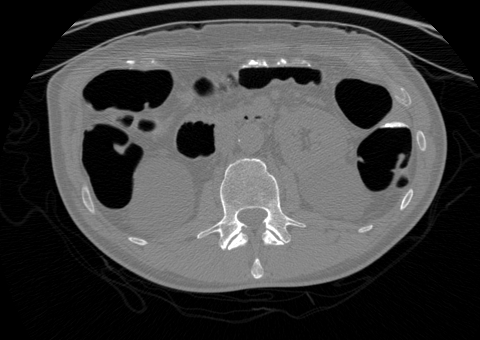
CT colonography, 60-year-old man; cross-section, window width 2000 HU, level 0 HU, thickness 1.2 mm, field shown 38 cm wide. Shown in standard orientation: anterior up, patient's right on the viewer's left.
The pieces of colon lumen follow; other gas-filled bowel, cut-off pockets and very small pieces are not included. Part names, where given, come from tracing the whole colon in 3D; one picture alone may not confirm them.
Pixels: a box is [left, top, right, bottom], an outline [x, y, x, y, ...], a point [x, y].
The fluid lies against the anterior wall of the bowel, so the patient is prone (face down).
The slice lies about 9 cm above the iliac crests. Colon lumen: 7 pieces.
1. Ascending colon near the hepatic flexure, on the patient's right: [82, 125, 141, 207]; 3.2 cm wide; gas-filled, no fluid.
2. Transverse colon near the hepatic flexure, on the patient's right: [83, 59, 171, 110]; 3.7 cm wide; about 15% fluid, up to 12 mm deep, fluid at [98, 59, 165, 73].
3. Transverse colon, on the patient's right: [139, 121, 152, 130]; 0.6 cm wide; filled with gas.
4. Transverse colon, on the patient's right: [195, 79, 209, 93]; 0.9 cm wide; filled with gas.
5. Transverse colon, near the midline: [240, 60, 319, 88]; 2.1 cm wide; 30% of it is fluid, tagged (370 HU), up to 7 mm deep, fluid at [243, 60, 310, 68].
6. Transverse colon, on the patient's left: [335, 79, 391, 128]; 3.3 cm wide; gas only.
7. Descending colon, on the patient's left: [357, 122, 410, 190]; 2.8 cm wide; fluid fills about 5%, tagged (790 HU), up to 5 mm deep, fluid at [381, 122, 408, 128].